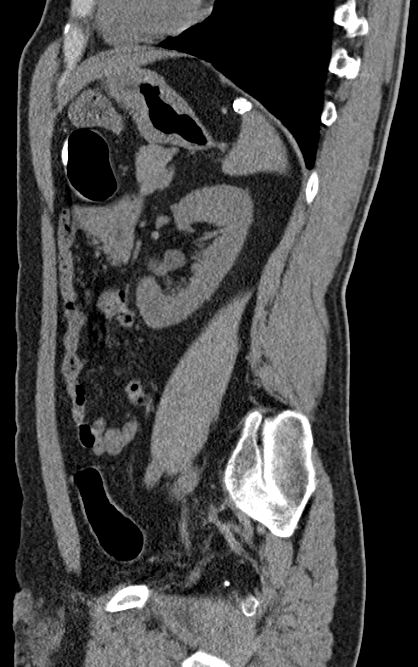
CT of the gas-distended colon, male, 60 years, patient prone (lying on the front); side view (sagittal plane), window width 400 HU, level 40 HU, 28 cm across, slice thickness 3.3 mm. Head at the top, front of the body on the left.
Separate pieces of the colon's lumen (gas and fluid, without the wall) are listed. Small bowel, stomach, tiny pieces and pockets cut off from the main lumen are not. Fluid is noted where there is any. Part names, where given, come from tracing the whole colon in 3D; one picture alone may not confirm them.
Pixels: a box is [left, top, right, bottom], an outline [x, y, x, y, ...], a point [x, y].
The plane lies 4 cm left of the midline. 2 separate pieces of colon lumen.
Transverse colon at [62, 130, 114, 198]: 2.8 cm wide, 5% of it is fluid, tagged (720 HU), up to 5 mm deep, fluid at [62, 142, 69, 163]. Sigmoid colon at outline [88, 470, 94, 470, 98, 475, 107, 503, 140, 533, 140, 547, 133, 557, 118, 557, 110, 553, 94, 529, 76, 479, 79, 474]: 2.3 cm wide.